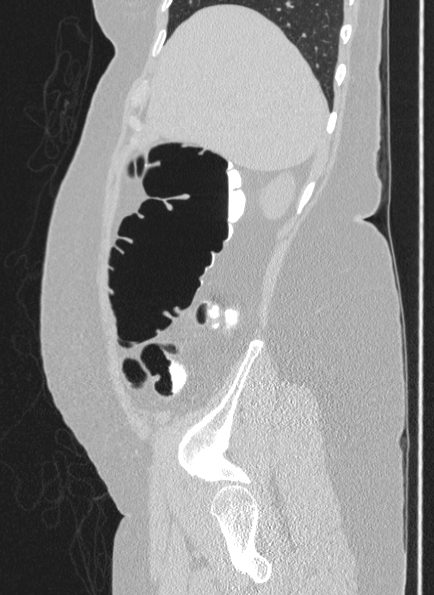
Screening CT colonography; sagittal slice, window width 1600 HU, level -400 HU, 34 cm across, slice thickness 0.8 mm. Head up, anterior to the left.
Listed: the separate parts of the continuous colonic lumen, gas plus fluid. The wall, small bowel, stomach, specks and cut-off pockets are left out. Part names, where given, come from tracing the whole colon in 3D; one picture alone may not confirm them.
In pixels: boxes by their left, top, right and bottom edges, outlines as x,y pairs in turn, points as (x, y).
Patient supine (face up): fluid settles along the posterior wall.
The plane lies 9 cm right of the midline. The open lumen of the colon shows in 2 places.
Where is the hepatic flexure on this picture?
Stretch from the hepatic flexure to the cecum, outline (170,143,199,147,199,156,208,151,230,162,245,204,231,224,230,239,222,240,219,251,209,251,190,303,173,306,176,315,164,309,167,326,126,346,110,299,115,293,109,285,111,251,125,253,117,240,133,243,118,231,124,218,145,217,139,212,145,201,161,201,171,211,168,200,190,198,187,193,150,196,144,187,148,170,161,165,158,159,150,162,149,153), 6.0 cm wide, fluid fills about 5%, tagged (810 HU), up to 16 mm deep, fluid at (l=225, t=162, r=245, b=239); (l=137, t=158, r=143, b=174), 0.5 cm wide, gas-filled, no fluid.